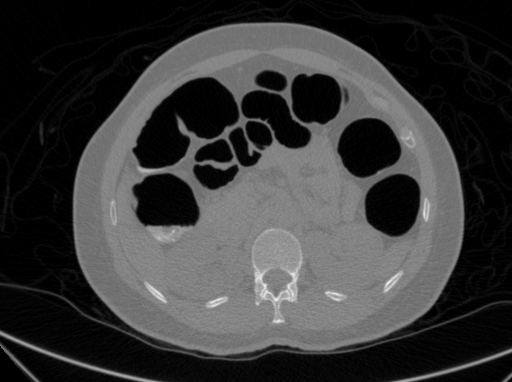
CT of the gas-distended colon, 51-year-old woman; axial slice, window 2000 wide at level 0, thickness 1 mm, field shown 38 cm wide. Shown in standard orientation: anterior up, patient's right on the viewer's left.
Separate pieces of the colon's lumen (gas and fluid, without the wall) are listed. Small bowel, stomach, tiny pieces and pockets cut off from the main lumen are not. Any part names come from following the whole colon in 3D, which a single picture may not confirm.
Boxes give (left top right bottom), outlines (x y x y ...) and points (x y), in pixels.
The fluid lies against the back wall of the bowel, so the patient is supine (face up).
Height: about 12 cm above the iliac crests. Colon lumen: 5 pieces.
Transverse colon running into the hepatic flexure, on the patient's right, at outline (202 78 214 79 229 92 236 105 236 120 217 135 204 137 188 129 175 113 178 131 188 138 184 154 154 171 141 171 133 149 147 121 177 89): 4.0 cm wide, a little fluid, tagged (320 HU), up to 6 mm deep, fluid at (140 165 156 172). Hepatic flexure running into the ascending colon, on the patient's right, at (134 174 197 242): 4.2 cm wide, 20% of it is fluid, about 180 HU, up to 14 mm deep, fluid at (145 224 192 242). Transverse colon, on the patient's left, at (292 74 340 123): 3.4 cm wide, gas only. Transverse colon near the splenic flexure, on the patient's left, at (338 119 399 176): 4.0 cm wide, gas only. Descending colon near the splenic flexure, on the patient's left, at (366 175 418 235): 3.8 cm wide, gas-filled, no fluid.